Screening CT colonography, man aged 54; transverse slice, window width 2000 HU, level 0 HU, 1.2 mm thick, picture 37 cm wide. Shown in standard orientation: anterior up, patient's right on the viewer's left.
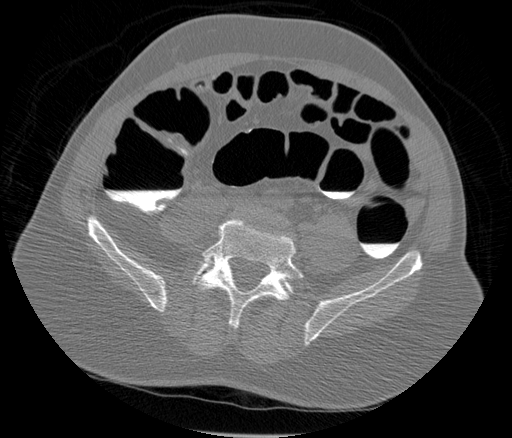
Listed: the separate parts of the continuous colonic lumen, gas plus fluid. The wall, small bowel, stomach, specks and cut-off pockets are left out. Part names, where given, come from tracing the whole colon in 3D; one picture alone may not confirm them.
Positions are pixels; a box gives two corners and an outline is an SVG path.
Position: supine, as the fluid layers on the back side.
Level: about 2 cm below the top of the iliac crests. The open lumen of the colon shows in 6 places.
Upper cecum or lowest ascending colon, on the patient's right, at outline M126 119L133 120L143 132L183 159L178 173L182 177L179 191L169 201L158 202L152 212L114 200L103 184L104 177L109 176L106 161L117 153L116 139Z: 4.8 cm wide, fluid fills about 25%, tagged bright, near 1120 HU, up to 19 mm deep, fluid at x1=106 y1=187 x2=180 y2=212. Cecum, on the patient's right, at outline M182 88L192 92L208 112L207 128L194 144L178 131L155 128L134 111L140 102L158 91L173 89L175 98L179 101Z: 2.6 cm wide, no fluid. Sigmoid colon, near the midline, at x1=213 y1=128 x2=328 y2=185: 3.4 cm wide, gas only. Sigmoid colon, on the patient's left, at x1=320 y1=149 x2=363 y2=198: 2.6 cm wide, fluid fills about 15%, tagged bright, near 1520 HU, up to 7 mm deep, fluid at x1=322 y1=189 x2=353 y2=198. Sigmoid-descending junction, on the patient's left, at x1=357 y1=197 x2=407 y2=258: 3.2 cm wide, 20% of it is fluid, tagged bright, near 1070 HU, up to 13 mm deep, fluid at x1=360 y1=241 x2=398 y2=258. Sigmoid colon near the descending colon, on the patient's left, at x1=371 y1=129 x2=408 y2=187: 2.3 cm wide, gas-filled, no fluid.